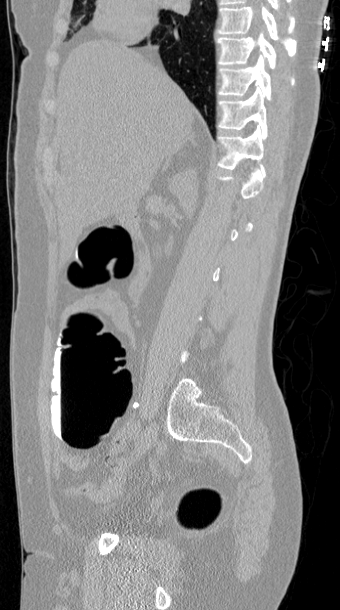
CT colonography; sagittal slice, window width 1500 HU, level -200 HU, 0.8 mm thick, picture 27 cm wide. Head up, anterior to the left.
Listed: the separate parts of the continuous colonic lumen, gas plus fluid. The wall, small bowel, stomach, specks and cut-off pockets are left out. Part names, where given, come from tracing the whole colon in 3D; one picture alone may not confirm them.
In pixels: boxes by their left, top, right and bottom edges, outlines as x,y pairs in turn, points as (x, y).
The fluid lies against the front wall of the bowel, so the patient is prone (face down).
The plane lies 3 cm right of the midline. Colon lumen: 3 pieces.
1. Cecum near the ascending colon: (l=51, t=313, r=131, b=447); 5.2 cm wide; fluid fills about 10%, contrast-tagged, about 1290 HU, up to 9 mm deep, fluid at (l=57, t=334, r=62, b=345) and (l=51, t=347, r=62, b=438).
2. Transverse colon running into the right colic (hepatic) flexure: (l=68, t=226, r=132, b=287); 2.6 cm wide; gas only.
3. Rectum: (l=178, t=489, r=220, b=527); 2.8 cm wide; gas-filled, no fluid.